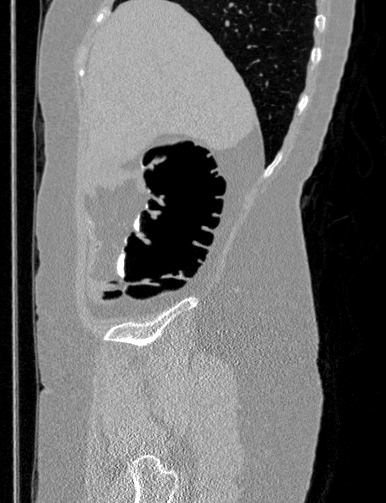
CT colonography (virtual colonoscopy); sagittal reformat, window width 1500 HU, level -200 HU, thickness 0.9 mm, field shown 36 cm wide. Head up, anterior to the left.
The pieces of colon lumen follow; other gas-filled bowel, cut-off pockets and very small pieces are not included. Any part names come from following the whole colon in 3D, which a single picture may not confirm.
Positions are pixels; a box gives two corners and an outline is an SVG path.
Patient prone (face down): fluid settles along the front wall.
The plane lies 10 cm right of the midline. One piece of colon lumen.
Colonic loop at outline M186 141L208 151L205 156L216 165L209 173L225 183L224 192L214 196L222 200L220 212L211 213L218 223L200 226L211 233L209 244L191 241L206 249L192 276L179 269L159 277L183 280L181 286L133 297L126 292L130 285L161 286L148 277L127 281L118 273L132 233L145 245L152 243L135 231V219L144 211L153 220L162 213L149 208L151 199L166 205L165 195L152 192L144 174L167 156L155 155L145 165L144 156Z: 4.8 cm wide, a little fluid, tagged bright, near 1040 HU, up to 8 mm deep, fluid at x1=134 y1=218 x2=142 y2=233 and x1=118 y1=251 x2=126 y2=278.